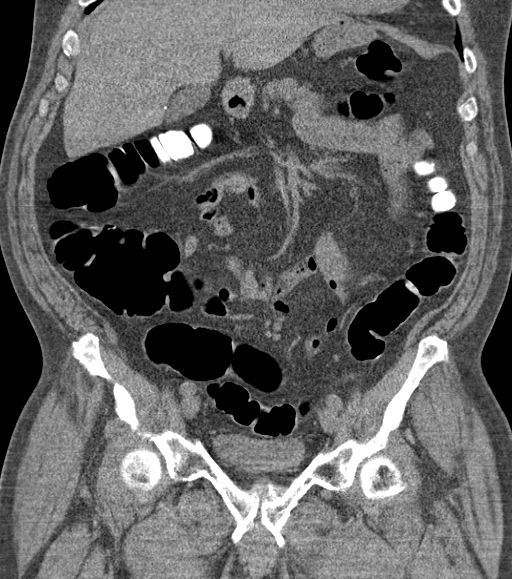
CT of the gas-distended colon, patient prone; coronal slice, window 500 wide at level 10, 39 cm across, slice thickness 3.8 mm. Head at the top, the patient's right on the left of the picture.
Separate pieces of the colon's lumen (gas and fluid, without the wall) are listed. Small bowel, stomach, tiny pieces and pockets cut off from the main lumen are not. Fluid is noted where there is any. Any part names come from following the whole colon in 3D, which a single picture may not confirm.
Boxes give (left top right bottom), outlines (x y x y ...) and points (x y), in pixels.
17 separate pieces of colon lumen.
1. Loop of colon, on the patient's right: (48 154 116 210); 3.2 cm wide; gas-filled; some tagged residue lies along the wall.
2. Loop of colon, on the patient's right: (54 224 70 236); 0.7 cm wide.
3. Loop of colon, on the patient's right: outline (103 231 114 235 113 244 122 247 128 242 130 231 141 233 139 246 143 253 148 249 149 237 167 236 176 246 178 260 160 274 161 280 170 284 173 277 179 277 188 302 172 307 170 292 165 291 163 302 151 313 129 314 127 306 118 313 78 284 75 273 87 270 98 251 93 250 83 263 67 267 70 256 59 260 56 247 79 233 85 232 95 239); 4.5 cm wide.
4. Loop of colon, on the patient's right: outline (116 151 120 151 132 166 134 171 133 176 123 176 113 162 111 156 113 156 116 153); 1.0 cm wide.
5. Loop of colon, on the patient's right: (125 144 142 167); 0.6 cm wide.
6. Loop of colon, on the patient's right: outline (146 142 149 144 154 152 156 158 156 160 152 164 144 158 137 147 137 143); 0.9 cm wide.
7. Loop of colon, on the patient's right: (147 325 230 378); 3.7 cm wide.
8. Loop of colon, on the patient's right: outline (196 126 205 126 208 128 210 138 205 144 200 145 193 141 193 151 185 157 176 159 159 158 152 144 154 139 169 131 184 132 190 136 191 130); 2.1 cm wide; fluid-filled, almost no gas, contrast-tagged, about 810 HU.
9. Loop of colon, near the midline: outline (226 384 242 388 247 393 245 400 247 404 250 404 252 401 256 402 258 407 257 411 248 424 237 420 232 412 228 412 223 407 218 406 217 397 209 391 210 387 215 386 214 393 216 394); 1.9 cm wide.
10. Loop of colon, near the midline: (235 348 277 388); 2.1 cm wide.
11. Loop of colon, near the midline: (255 406 293 435); 1.7 cm wide.
12. Loop of colon, on the patient's left: outline (437 257 453 268 450 280 438 285 431 293 423 293 418 287 417 294 413 295 417 299 416 304 393 328 386 333 367 328 368 334 383 344 379 353 369 357 355 355 349 333 360 311 374 304 396 283 410 281 415 285 407 273 414 266); 2.5 cm wide; a little fluid, tagged (300 HU), fluid at (403 281 417 294).
13. Loop of colon, on the patient's left: (351 94 381 117); 1.4 cm wide.
14. Loop of colon, on the patient's left: outline (376 41 383 43 389 48 391 55 399 62 400 68 398 70 393 67 386 67 380 72 370 75 358 67 358 59 363 56 368 57 371 53 370 46); 1.7 cm wide.
15. Loop of colon, on the patient's left: (416 165 431 172); 0.6 cm wide; fluid-filled, almost no gas, tagged (1070 HU).
16. Loop of colon, on the patient's left: (428 213 465 252); 2.1 cm wide.
17. Loop of colon, on the patient's left: outline (435 179 442 179 445 184 444 190 449 192 454 198 454 204 448 209 438 210 435 209 432 205 432 199 438 191 433 190 430 187 429 183); 1.5 cm wide; filled with fluid, tagged (910 HU).